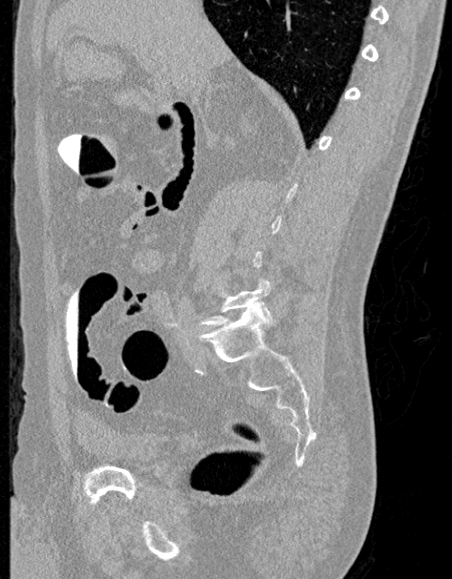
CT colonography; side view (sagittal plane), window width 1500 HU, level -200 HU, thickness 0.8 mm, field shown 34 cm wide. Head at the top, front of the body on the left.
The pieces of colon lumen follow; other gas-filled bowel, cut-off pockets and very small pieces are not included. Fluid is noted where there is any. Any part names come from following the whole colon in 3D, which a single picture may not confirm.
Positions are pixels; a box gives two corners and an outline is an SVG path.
Position: prone, as the fluid layers on the front side.
The plane lies 4 cm right of the midline. Colon lumen: 8 pieces.
1. Loop of colon: x1=58 y1=135 x2=114 y2=174; 2.5 cm wide; about 40% fluid, tagged bright, near 840 HU, up to 19 mm deep, fluid at x1=58 y1=135 x2=82 y2=173.
2. Loop of colon: outline M100 273L112 276L116 289L90 315L83 332L88 351L85 356L93 358L98 365V380H104V384L109 385L102 399L90 397L89 392L74 376L66 339L68 310L80 303V292L88 278Z; 2.1 cm wide; about 25% fluid, tagged bright, near 760 HU, up to 11 mm deep, fluid at x1=66 y1=304 x2=79 y2=372.
3. Loop of colon: x1=86 y1=178 x2=107 y2=187; 0.6 cm wide.
4. Loop of colon: x1=109 y1=382 x2=138 y2=411; 1.7 cm wide.
5. Loop of colon: x1=122 y1=331 x2=167 y2=379; 3.2 cm wide.
6. Loop of colon: x1=159 y1=116 x2=170 y2=128; 0.8 cm wide.
7. Loop of colon: x1=191 y1=452 x2=258 y2=494; 3.1 cm wide.
8. Loop of colon: x1=239 y1=427 x2=255 y2=438; 0.5 cm wide.